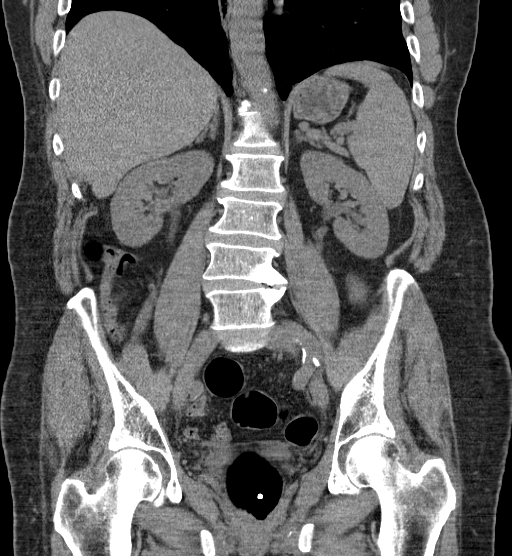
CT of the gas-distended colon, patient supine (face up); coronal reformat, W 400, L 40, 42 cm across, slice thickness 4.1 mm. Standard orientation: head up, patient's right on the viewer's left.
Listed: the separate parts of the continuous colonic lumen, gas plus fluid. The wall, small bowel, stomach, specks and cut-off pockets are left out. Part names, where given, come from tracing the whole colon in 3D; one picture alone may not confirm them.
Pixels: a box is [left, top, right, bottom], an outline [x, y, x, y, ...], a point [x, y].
The open lumen of the colon shows in 4 places.
1. Sigmoid colon, near the midline: [206, 361, 240, 394]; 2.6 cm wide; filled with gas.
2. Rectum, near the midline: [232, 458, 279, 517]; 3.3 cm wide; gas only.
3. Sigmoid colon, near the midline: [234, 393, 275, 426]; 2.4 cm wide; no fluid.
4. Sigmoid colon, on the patient's left: [287, 419, 315, 443]; 1.7 cm wide; gas-filled, no fluid.